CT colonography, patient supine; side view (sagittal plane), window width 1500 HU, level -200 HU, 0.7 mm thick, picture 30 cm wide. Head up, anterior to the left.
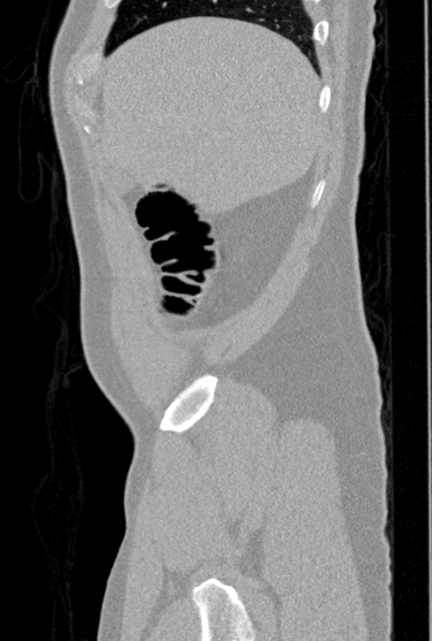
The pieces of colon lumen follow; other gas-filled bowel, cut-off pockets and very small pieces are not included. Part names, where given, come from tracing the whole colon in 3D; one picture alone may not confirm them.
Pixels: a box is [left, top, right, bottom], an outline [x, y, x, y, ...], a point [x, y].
The plane lies 12 cm right of the midline. 3 separate pieces of colon lumen.
| Part | Place | Width | Content |
| --- | --- | --- | --- |
| ascending colon | outline [153, 192, 176, 194, 193, 207, 196, 219, 208, 226, 206, 236, 212, 242, 203, 244, 202, 248, 212, 252, 209, 259, 212, 265, 202, 270, 202, 281, 187, 275, 197, 276, 199, 272, 194, 268, 163, 271, 162, 267, 175, 264, 178, 258, 160, 263, 153, 259, 153, 244, 167, 241, 176, 234, 175, 230, 169, 230, 151, 240, 146, 237, 145, 231, 150, 227, 140, 225, 136, 209, 139, 201] | 2.7 cm | filled with gas |
| ascending colon near the cecum | outline [164, 276, 175, 277, 181, 282, 193, 285, 194, 287, 198, 287, 199, 291, 195, 294, 189, 294, 188, 292, 168, 290, 165, 288, 162, 281] | 0.9 cm | gas-filled, no fluid |
| cecum-ascending junction | [164, 296, 190, 313] | 1.1 cm | no fluid |